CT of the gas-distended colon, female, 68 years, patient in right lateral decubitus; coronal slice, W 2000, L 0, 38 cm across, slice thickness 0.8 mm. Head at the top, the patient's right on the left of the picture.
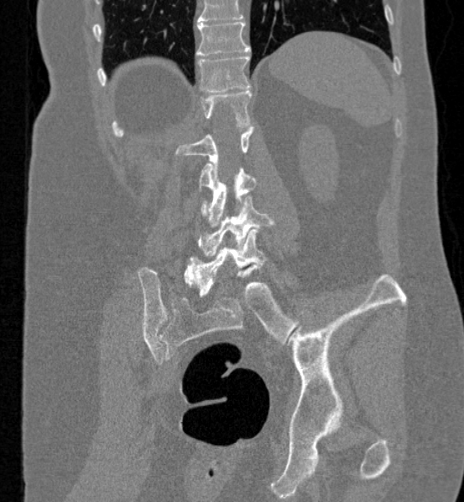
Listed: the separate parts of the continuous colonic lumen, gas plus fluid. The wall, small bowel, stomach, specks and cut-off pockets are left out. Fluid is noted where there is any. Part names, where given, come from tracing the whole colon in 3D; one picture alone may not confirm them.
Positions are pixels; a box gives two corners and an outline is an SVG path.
Colon lumen: one piece.
Rectum near the sigmoid colon, near the midline, at x1=183 y1=343 x2=268 y2=444: 3.5 cm wide.